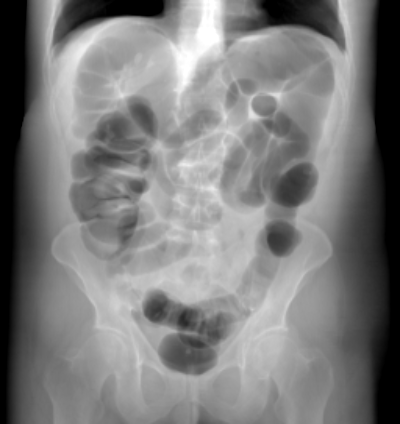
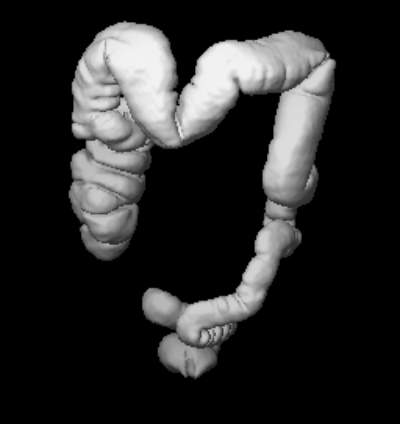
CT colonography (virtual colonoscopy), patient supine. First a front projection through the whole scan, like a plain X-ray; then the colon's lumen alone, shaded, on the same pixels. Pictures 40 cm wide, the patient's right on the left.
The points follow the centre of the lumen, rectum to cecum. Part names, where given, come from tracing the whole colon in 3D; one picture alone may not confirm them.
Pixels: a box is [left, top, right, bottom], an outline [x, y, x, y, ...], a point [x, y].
Rectum: [194, 369] to [178, 352] to [208, 340] to [200, 323].
Upper rectum or lowest sigmoid colon: [200, 323] to [168, 314] to [154, 305].
Sigmoid colon: [154, 305] to [173, 315] to [188, 319] to [220, 324] to [210, 336] to [188, 327] to [220, 311] to [253, 295] to [268, 260] to [269, 241].
Sigmoid-descending junction: [269, 241] to [283, 239] to [279, 226] to [281, 209].
Descending colon: [281, 209] to [300, 178] to [292, 190] to [282, 174] to [296, 137] to [306, 100] to [310, 70].
Splenic flexure: [310, 70] to [287, 55] to [265, 68].
Transverse colon: [265, 68] to [232, 63] to [211, 94] to [193, 122] to [159, 126] to [152, 92] to [144, 55] to [116, 49] to [96, 81] to [97, 119] to [112, 130].
Hepatic flexure: [112, 130] to [129, 119] to [128, 135].
Ascending colon: [128, 135] to [108, 169] to [101, 207].
Cecum-ascending junction: [101, 207] to [123, 232] to [109, 230] to [112, 220].
Cecum: [112, 220] to [117, 182].
Length along the centre, lowest rectum to cecum: 161 cm. It holds 1,990 mL of gas and 100 mL of fluid. The largest share of the fluid, 40 mL, is in the cecum. The lumen is widest in the splenic flexure (5.1 cm). Above the iliac crests, the splenic flexure rises 16 cm and the hepatic flexure 10 cm.